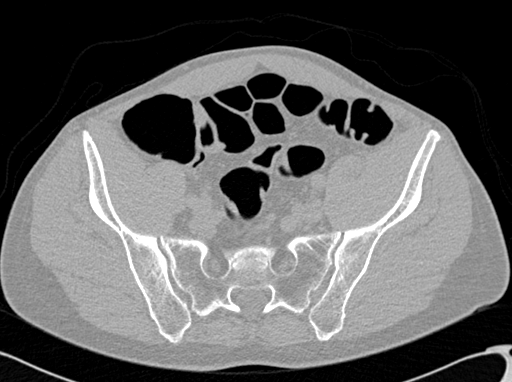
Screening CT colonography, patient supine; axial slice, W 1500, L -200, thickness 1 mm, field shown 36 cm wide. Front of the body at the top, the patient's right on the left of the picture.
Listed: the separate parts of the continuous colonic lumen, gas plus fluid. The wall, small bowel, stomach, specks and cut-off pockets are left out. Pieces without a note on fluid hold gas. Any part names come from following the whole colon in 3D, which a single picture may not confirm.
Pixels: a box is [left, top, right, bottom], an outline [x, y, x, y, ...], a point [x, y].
Level: about 7 cm below the iliac crests. The open lumen of the colon shows in 6 places.
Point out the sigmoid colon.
Near the midline, outline [239, 168, 248, 168, 256, 173, 261, 172, 268, 179, 268, 185, 265, 190, 262, 185, 258, 187, 259, 209, 249, 217, 241, 214, 236, 203, 223, 192, 220, 186, 223, 177], 2.4 cm wide; on the patient's left, [288, 146, 323, 175], 1.9 cm wide; on the patient's left, outline [335, 100, 343, 100, 347, 105, 341, 133, 337, 130, 336, 125, 334, 123, 327, 124, 322, 120, 320, 116, 320, 110, 324, 107, 324, 110, 327, 113, 330, 110, 332, 102], 1.2 cm wide; on the patient's left, outline [357, 99, 366, 99, 369, 101, 366, 108, 368, 113, 373, 112, 375, 107, 378, 106, 391, 122, 391, 127, 387, 134, 374, 144, 365, 142, 369, 136, 366, 131, 363, 131, 357, 139, 355, 137, 356, 130, 350, 126, 352, 105], 1.8 cm wide.
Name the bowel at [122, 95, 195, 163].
Cecum, 4.0 cm wide.
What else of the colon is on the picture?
Cecum, on the patient's right, [201, 125, 212, 144], 0.8 cm wide.